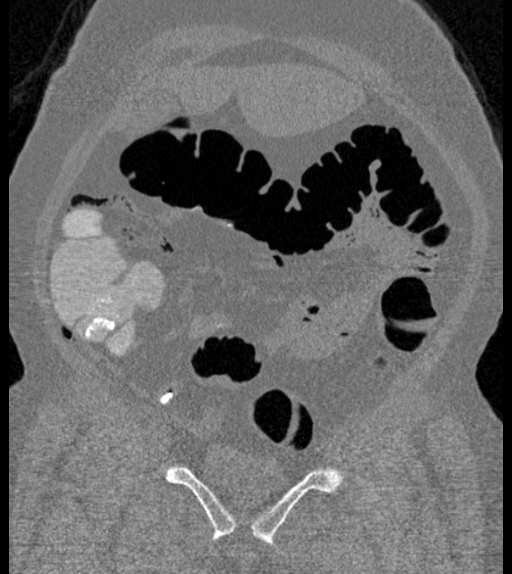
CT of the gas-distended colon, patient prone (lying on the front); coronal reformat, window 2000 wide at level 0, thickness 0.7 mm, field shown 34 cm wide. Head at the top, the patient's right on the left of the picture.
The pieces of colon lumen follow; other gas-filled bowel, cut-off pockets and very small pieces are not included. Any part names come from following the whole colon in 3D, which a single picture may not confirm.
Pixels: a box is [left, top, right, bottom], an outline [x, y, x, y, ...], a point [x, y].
Colon lumen: 8 pieces.
| Part | Side | Place | Width | Content |
| --- | --- | --- | --- | --- |
| cecum near the ascending colon | on the patient's right | outline [85, 208, 101, 214, 101, 231, 114, 238, 123, 253, 127, 268, 115, 279, 118, 284, 125, 284, 142, 263, 150, 263, 163, 277, 160, 304, 134, 313, 135, 344, 121, 354, 111, 351, 103, 340, 81, 339, 70, 321, 62, 321, 54, 305, 50, 278, 55, 246, 78, 245, 87, 240, 62, 240, 63, 218] | 4.3 cm | filled with fluid, tagged bright, near 330 HU |
| transverse colon near the right colic (hepatic) flexure | across the midline | outline [364, 126, 384, 127, 386, 134, 397, 129, 422, 171, 418, 182, 428, 183, 441, 212, 431, 226, 419, 232, 408, 228, 423, 207, 403, 224, 390, 220, 380, 201, 392, 189, 376, 188, 379, 157, 367, 166, 370, 192, 357, 191, 359, 210, 346, 207, 348, 226, 336, 229, 327, 221, 332, 234, 321, 248, 291, 254, 271, 249, 266, 240, 236, 228, 231, 218, 209, 215, 200, 204, 172, 205, 159, 194, 141, 192, 130, 183, 135, 171, 125, 174, 120, 167, 123, 152, 144, 136, 167, 132, 181, 143, 195, 134, 198, 158, 202, 134, 220, 130, 241, 146, 235, 171, 242, 171, 248, 151, 259, 152, 270, 176, 257, 193, 264, 195, 275, 180, 284, 180, 292, 194, 283, 210, 300, 211, 298, 191, 310, 192, 303, 174, 315, 163, 322, 167, 328, 152, 341, 163, 335, 147, 355, 147, 351, 136] | 3.8 cm | no fluid |
| sigmoid colon | near the midline | [192, 338, 259, 380] | 2.3 cm | gas only |
| sigmoid colon | near the midline | [254, 390, 290, 441] | 2.3 cm | gas-filled, no fluid |
| sigmoid colon | on the patient's left | outline [300, 407, 303, 407, 305, 409, 311, 420, 310, 438, 308, 443, 304, 447, 296, 447, 296, 444, 293, 441, 295, 436, 297, 435, 297, 431, 300, 428, 300, 422, 302, 417] | 0.9 cm | gas only |
| descending colon | on the patient's left | [382, 278, 435, 320] | 2.6 cm | no fluid |
| descending colon near the sigmoid colon | on the patient's left | outline [386, 325, 396, 330, 399, 329, 406, 331, 407, 333, 417, 333, 424, 335, 413, 349, 401, 349, 398, 348, 388, 338, 386, 333] | 1.2 cm | filled with gas |
| transverse colon | on the patient's left | [424, 225, 447, 245] | 1.0 cm | gas only |